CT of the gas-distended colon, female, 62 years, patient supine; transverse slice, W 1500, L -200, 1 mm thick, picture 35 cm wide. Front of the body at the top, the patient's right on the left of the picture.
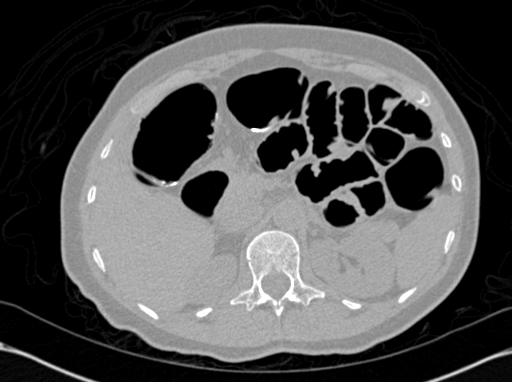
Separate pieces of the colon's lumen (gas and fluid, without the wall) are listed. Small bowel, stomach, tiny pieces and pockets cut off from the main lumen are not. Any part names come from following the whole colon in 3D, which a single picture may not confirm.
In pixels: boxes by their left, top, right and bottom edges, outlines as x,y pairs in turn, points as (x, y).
Level: about 12 cm above the iliac crests. 3 separate pieces of colon lumen.
1. Hepatic flexure, on the patient's right: (l=133, t=84, r=215, b=181); 4.4 cm wide; gas, with bright residue at its wall.
2. Transverse colon, near the midline: (l=227, t=68, r=307, b=132); 3.4 cm wide; under 5% fluid, tagged (640 HU), up to 5 mm deep, fluid at (l=249, t=126, r=268, b=132).
3. Descending colon near the left colic (splenic) flexure, on the patient's left: (l=386, t=148, r=442, b=209); 3.0 cm wide; no fluid.
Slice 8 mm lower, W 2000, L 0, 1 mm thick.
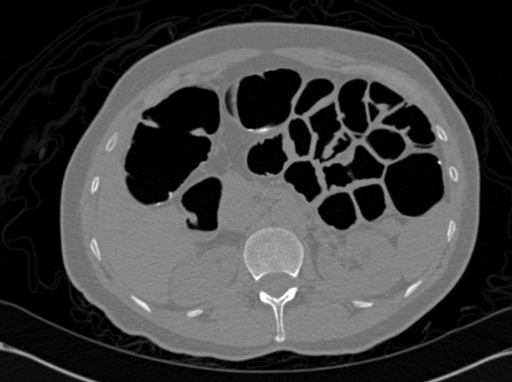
The open lumen of the colon shows in 3 places.
1. Hepatic flexure running into the ascending colon, on the patient's right: outline (188,87,212,91,217,97,216,129,208,133,198,126,188,131,192,136,208,139,206,158,175,189,168,190,165,199,142,202,130,191,127,177,131,175,125,168,138,124,158,128,160,125,149,115,144,118,143,113); 4.2 cm wide; gas-filled, no fluid.
2. Transverse colon, near the midline: (l=237, t=69, r=300, b=133); 3.4 cm wide; about 5% fluid, tagged (270 HU), up to 7 mm deep, fluid at (l=247, t=124, r=272, b=133).
3. Descending colon, on the patient's left: (l=385, t=154, r=442, b=215); 3.6 cm wide; filled with gas.
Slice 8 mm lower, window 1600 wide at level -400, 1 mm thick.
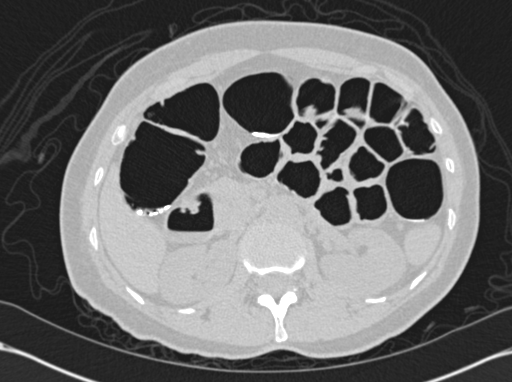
Colon lumen: 4 pieces.
1. Ascending colon near the hepatic flexure, on the patient's right: outline (142,122,203,147,194,150,204,157,202,163,187,178,169,207,153,215,136,213,121,186,125,150,136,139); 4.6 cm wide; 5% of it is fluid, tagged (510 HU), up to 8 mm deep, fluid at (l=136, t=204, r=169, b=215).
2. Hepatic flexure, on the patient's right: outline (198,84,210,85,218,100,218,126,211,139,205,140,184,129,144,116,149,107,156,103,163,107,166,99); 3.1 cm wide; gas only.
3. Transverse colon, near the midline: (l=223, t=73, r=293, b=136); 4.0 cm wide; a little fluid, contrast-tagged, about 1580 HU, up to 4 mm deep, fluid at (l=251, t=131, r=271, b=136).
4. Descending colon, on the patient's left: (l=386, t=159, r=442, b=218); 3.6 cm wide; gas only.